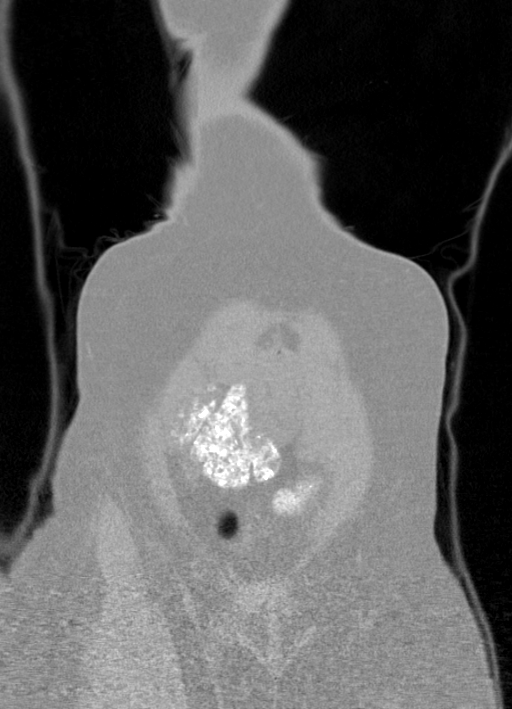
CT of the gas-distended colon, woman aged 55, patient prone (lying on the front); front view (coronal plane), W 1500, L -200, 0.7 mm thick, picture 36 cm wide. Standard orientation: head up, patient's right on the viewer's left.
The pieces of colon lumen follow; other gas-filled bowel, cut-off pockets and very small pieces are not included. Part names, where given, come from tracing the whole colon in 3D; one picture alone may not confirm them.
Boxes give (left top right bottom), outlines (x y x y ...) and points (x y), in pixels.
Colon lumen: 2 pieces.
| Part | Side | Place | Width | Content |
| --- | --- | --- | --- | --- |
| loop of colon | near the midline | (177 382 276 489) | 4.9 cm | fluid-filled, almost no gas, contrast-tagged, about 350 HU |
| loop of colon | near the midline | (277 490 306 500) | 0.7 cm | fluid-filled, almost no gas, tagged (330 HU) |